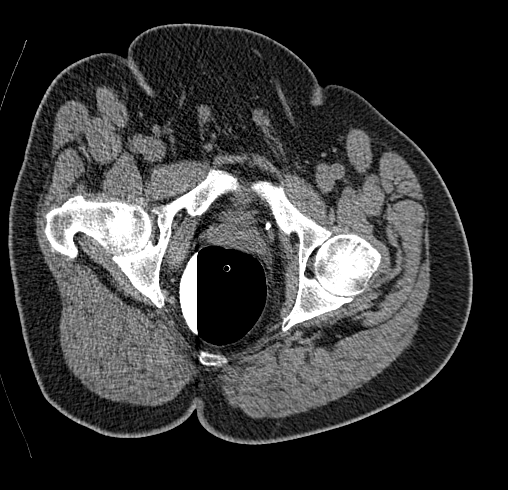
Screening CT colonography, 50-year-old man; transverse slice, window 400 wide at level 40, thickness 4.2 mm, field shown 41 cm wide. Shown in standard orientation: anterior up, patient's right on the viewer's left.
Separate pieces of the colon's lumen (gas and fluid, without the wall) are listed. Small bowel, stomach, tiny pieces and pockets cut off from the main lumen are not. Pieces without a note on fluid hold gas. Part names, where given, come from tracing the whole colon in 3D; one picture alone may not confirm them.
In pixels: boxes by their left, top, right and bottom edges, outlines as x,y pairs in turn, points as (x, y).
Patient in right lateral decubitus: fluid settles along the right wall.
Level: about 16 cm below the iliac crests. One piece of colon lumen.
1. Rectum: (l=180, t=247, r=265, b=343); 6.8 cm wide; 15% of it is fluid, tagged bright, near 880 HU, up to 16 mm deep, fluid at (l=180, t=251, r=199, b=332).